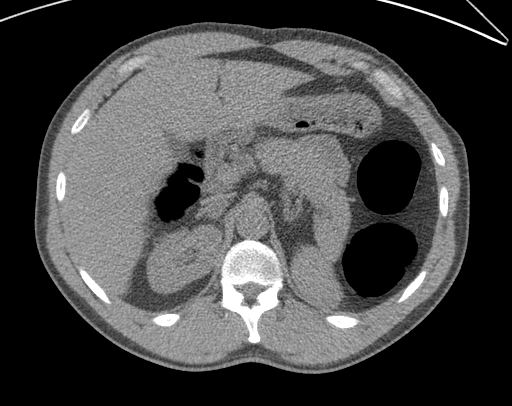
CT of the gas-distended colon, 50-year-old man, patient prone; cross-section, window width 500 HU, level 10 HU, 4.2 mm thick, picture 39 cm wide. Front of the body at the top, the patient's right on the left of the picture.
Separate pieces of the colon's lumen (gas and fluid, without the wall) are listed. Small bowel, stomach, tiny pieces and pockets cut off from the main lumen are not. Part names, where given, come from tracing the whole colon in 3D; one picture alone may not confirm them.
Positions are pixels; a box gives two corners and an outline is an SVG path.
The slice lies about 16 cm above the top of the iliac crests. 4 separate pieces of colon lumen.
1. Hepatic flexure, on the patient's right: outline M177 178L192 186H195L197 191L193 198L187 203H182L178 207L179 208L177 209L178 211L177 210L176 213L172 214L171 212L170 215L166 217L163 215L164 213L162 211L164 208L160 203L168 194L167 191L173 188L174 185H171Z; 1.6 cm wide; gas-filled, no fluid.
2. Hepatic flexure, on the patient's right: x1=183 y1=167 x2=199 y2=178; 0.6 cm wide; gas-filled, no fluid.
3. Descending colon near the splenic flexure, on the patient's left: x1=344 y1=225 x2=414 y2=294; 3.8 cm wide; gas only.
4. Transverse colon near the splenic flexure, on the patient's left: x1=358 y1=142 x2=418 y2=212; 4.2 cm wide; gas only.